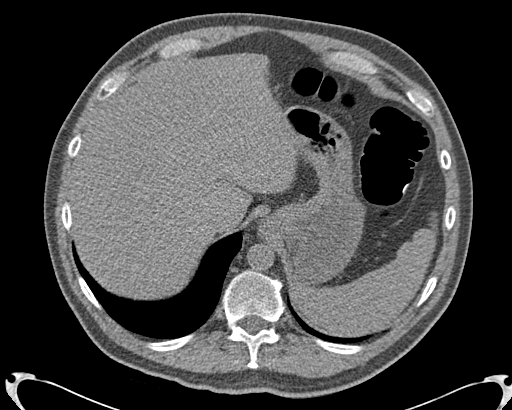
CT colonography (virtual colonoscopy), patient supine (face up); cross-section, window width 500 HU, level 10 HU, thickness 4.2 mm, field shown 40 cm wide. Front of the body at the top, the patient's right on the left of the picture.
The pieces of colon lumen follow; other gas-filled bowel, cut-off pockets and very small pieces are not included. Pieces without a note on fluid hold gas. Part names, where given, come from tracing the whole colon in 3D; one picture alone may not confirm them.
Boxes give (left top right bottom), outlines (x y x y ...) and points (x y), in pixels.
Height: about 21 cm above the iliac crests. Colon lumen: 3 pieces.
Transverse colon, on the patient's left, at (296 71 320 93): 1.6 cm wide. Transverse colon, on the patient's left, at (320 80 334 97): 1.1 cm wide. Splenic flexure, on the patient's left, at outline (386 108 399 112 423 129 424 133 420 135 427 139 427 144 415 150 420 154 418 159 405 158 413 164 407 167 412 172 399 196 392 202 380 203 371 201 364 193 361 163 370 139 382 135 378 125 371 123 372 117): 3.5 cm wide.
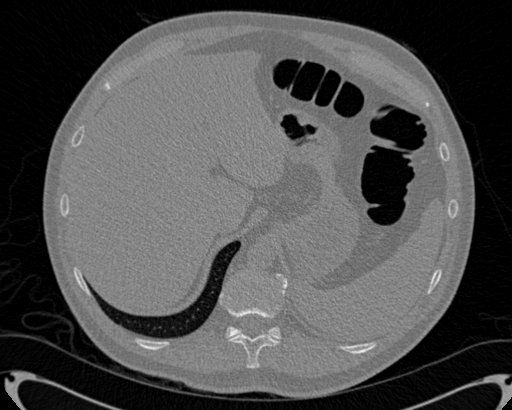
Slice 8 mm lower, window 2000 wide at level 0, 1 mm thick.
Colon lumen: 5 pieces.
Transverse colon, on the patient's left, at (274 60 324 100): 1.9 cm wide. Transverse colon, on the patient's left, at outline (330 70 338 75 339 82 328 103 326 105 319 105 315 102 315 100 319 88 326 74): 1.2 cm wide. Transverse colon near the splenic flexure, on the patient's left, at (334 82 363 116): 2.0 cm wide. Descending colon running into the splenic flexure, on the patient's left, at (362 146 413 224): 3.6 cm wide. Splenic flexure, on the patient's left, at outline (394 109 403 110 419 118 415 121 415 124 422 124 425 132 421 145 414 149 400 147 397 146 394 140 377 135 371 131 370 125 372 120 379 120): 2.5 cm wide.
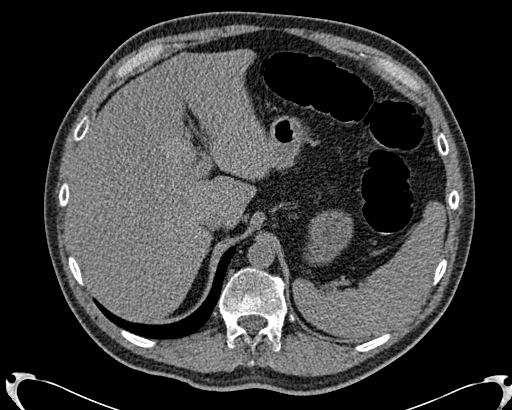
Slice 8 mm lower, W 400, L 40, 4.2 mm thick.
3 separate pieces of colon lumen.
Transverse colon, on the patient's left, at outline (278 54 321 59 353 76 371 94 366 110 358 118 355 113 350 119 343 120 335 116 331 108 326 111 313 103 303 104 280 94 265 79 270 60): 3.6 cm wide. Descending colon running into the splenic flexure, on the patient's left, at (363 152 411 230): 3.3 cm wide. Splenic flexure, on the patient's left, at (371 104 421 148): 3.0 cm wide.